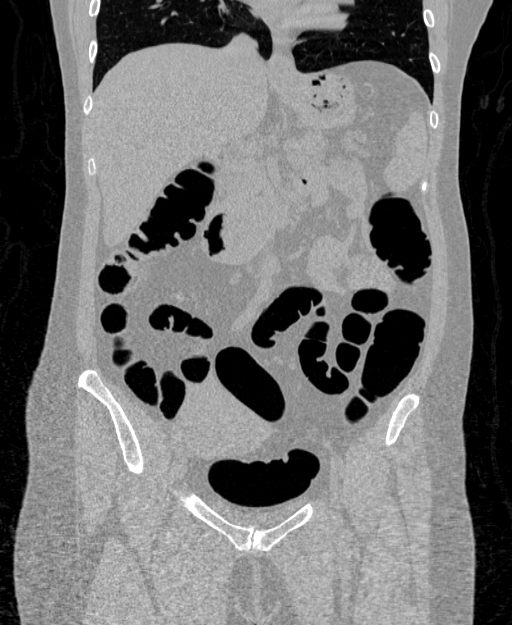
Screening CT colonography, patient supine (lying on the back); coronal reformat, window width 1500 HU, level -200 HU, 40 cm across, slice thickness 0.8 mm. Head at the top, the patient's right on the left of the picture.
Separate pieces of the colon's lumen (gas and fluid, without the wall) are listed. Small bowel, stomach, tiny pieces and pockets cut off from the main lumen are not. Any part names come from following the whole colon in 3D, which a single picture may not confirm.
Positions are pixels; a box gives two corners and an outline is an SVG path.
8 separate pieces of colon lumen.
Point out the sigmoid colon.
Across the midline, x1=209 y1=450 x2=318 y2=506, 3.4 cm wide, filled with gas; near the midline, outline M228 347L245 351L277 384L284 403L280 417L273 420L263 418L223 385L217 374L216 357Z, 3.0 cm wide, gas-filled, no fluid.
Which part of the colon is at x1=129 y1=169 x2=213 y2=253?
Ascending colon, 2.7 cm wide, gas-filled, no fluid.
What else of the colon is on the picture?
Ascending colon, on the patient's right, x1=99 y1=265 x2=130 y2=292, 2.0 cm wide, gas only.
Ascending colon near the right colic (hepatic) flexure, on the patient's right, x1=199 y1=163 x2=212 y2=172, 0.7 cm wide, no fluid.
Junction of the sigmoid and descending colon, on the patient's left, x1=346 y1=397 x2=366 y2=420, 1.3 cm wide, gas only.
Junction of the sigmoid and descending colon, on the patient's left, outline M394 310L410 311L423 320L422 340L417 342V355L405 376L392 390L384 395H375L371 401L360 393L365 388L362 377L367 353L374 344L377 325L383 322L389 311Z, 3.5 cm wide, filled with gas.
Descending colon, on the patient's left, x1=370 y1=199 x2=430 y2=282, 3.8 cm wide, no fluid.